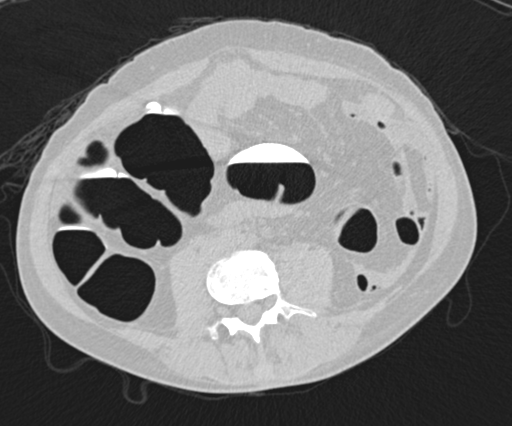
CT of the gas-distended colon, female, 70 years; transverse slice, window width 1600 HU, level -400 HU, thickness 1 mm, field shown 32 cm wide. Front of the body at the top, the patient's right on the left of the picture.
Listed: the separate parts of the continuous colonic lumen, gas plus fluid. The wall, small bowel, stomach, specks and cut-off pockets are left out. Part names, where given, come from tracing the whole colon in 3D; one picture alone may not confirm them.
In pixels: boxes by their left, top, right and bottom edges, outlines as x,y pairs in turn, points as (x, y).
Position: prone (face down), as the fluid layers on the anterior side.
The slice lies about 1 cm above the iliac crests. The open lumen of the colon shows in 8 places.
1. Loop of colon, on the patient's right: (l=53, t=231, r=104, b=284); 2.6 cm wide; gas-filled; some tagged residue lies along the wall.
2. Loop of colon, on the patient's right: (l=60, t=208, r=77, b=222); 0.8 cm wide; gas-filled, no fluid.
3. Loop of colon, on the patient's right: outline (104,169,124,174,169,211,180,225,179,238,169,245,163,245,157,238,149,247,138,247,125,240,119,226,109,226,100,213,94,215,77,192,82,175); 2.9 cm wide; fluid fills about 5%, contrast-tagged, about 830 HU, up to 8 mm deep, fluid at (l=81, t=169, r=125, b=180).
4. Loop of colon, on the patient's right: (l=78, t=255, r=154, b=320); 3.8 cm wide; gas only.
5. Loop of colon, on the patient's right: (l=81, t=142, r=105, b=164); 1.0 cm wide; gas only.
6. Loop of colon, on the patient's right: outline (150,103,177,111,212,162,210,188,195,214,177,206,165,189,154,187,146,177,132,175,116,153,119,135,146,115); 4.2 cm wide; fluid fills about 5%, contrast-tagged, about 840 HU, up to 9 mm deep, fluid at (l=146, t=103, r=178, b=116).
7. Loop of colon, near the midline: (l=228, t=144, r=314, b=202); 3.1 cm wide; about 30% fluid, tagged bright, near 1130 HU, up to 14 mm deep, fluid at (l=230, t=144, r=306, b=165).
8. Loop of colon, on the patient's left: (l=339, t=209, r=376, b=251); 2.1 cm wide; gas-filled, no fluid.